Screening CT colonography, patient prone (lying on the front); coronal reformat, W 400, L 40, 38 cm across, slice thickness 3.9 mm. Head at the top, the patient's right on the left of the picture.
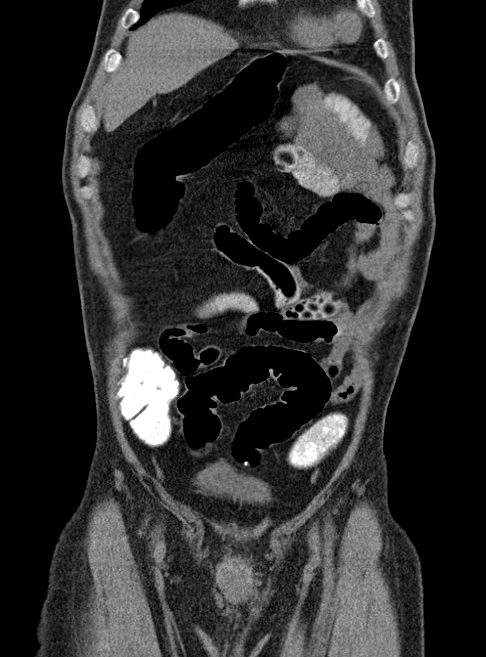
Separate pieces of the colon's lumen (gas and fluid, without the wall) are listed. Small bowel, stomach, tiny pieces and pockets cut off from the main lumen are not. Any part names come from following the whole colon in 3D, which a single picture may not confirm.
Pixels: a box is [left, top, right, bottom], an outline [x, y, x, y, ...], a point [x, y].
Colon lumen: 3 pieces.
1. Colon, on the patient's right: outline [268, 56, 281, 57, 281, 68, 265, 111, 207, 159, 174, 177, 180, 184, 180, 193, 163, 217, 156, 221, 143, 218, 138, 208, 136, 180, 145, 151, 204, 110, 251, 64]; 3.4 cm wide; almost all gas.
2. Colon, across the midline: outline [255, 348, 307, 355, 328, 381, 326, 400, 289, 436, 252, 447, 252, 455, 240, 454, 238, 435, 251, 414, 277, 403, 287, 405, 284, 394, 299, 389, 291, 383, 282, 385, 282, 371, 275, 374, 274, 367, 269, 365, 267, 376, 250, 381, 238, 391, 237, 398, 222, 400, 216, 393, 208, 396, 215, 405, 206, 408, 218, 420, 219, 428, 211, 440, 192, 443, 187, 434, 186, 414, 178, 404, 191, 390, 187, 380, 223, 368, 229, 358]; 2.7 cm wide; gas-filled, no fluid.
3. Colon, on the patient's left: outline [333, 413, 343, 414, 349, 420, 349, 427, 342, 440, 319, 463, 306, 467, 290, 464, 287, 460, 288, 451, 297, 437, 318, 420]; 2.6 cm wide; filled with fluid, about 200 HU.